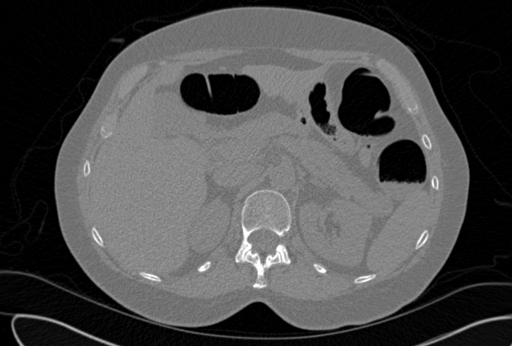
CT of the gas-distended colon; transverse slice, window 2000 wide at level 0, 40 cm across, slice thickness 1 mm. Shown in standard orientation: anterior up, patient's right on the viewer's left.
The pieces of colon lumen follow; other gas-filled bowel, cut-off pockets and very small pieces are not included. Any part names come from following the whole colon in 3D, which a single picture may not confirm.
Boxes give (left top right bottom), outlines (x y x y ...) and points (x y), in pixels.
The fluid lies against the back wall of the bowel, so the patient is supine (lying on the back).
Height: about 11 cm above the iliac crests. Colon lumen: 3 pieces.
1. Transverse colon, on the patient's right: (181 74 259 114); 2.7 cm wide; no fluid.
2. Transverse colon near the splenic flexure, on the patient's left: (338 68 393 134); 3.2 cm wide; gas-filled, no fluid.
3. Descending colon near the splenic flexure, on the patient's left: (379 140 425 199); 3.6 cm wide; fluid fills about 30%, untagged (20 HU), up to 16 mm deep, fluid at (380 179 424 199).